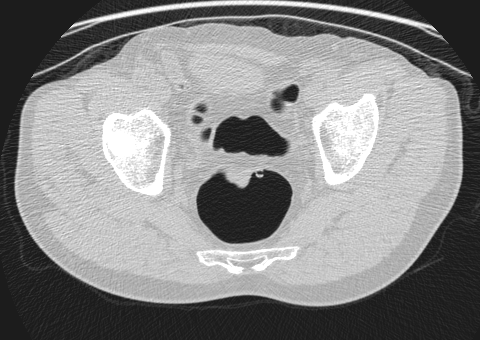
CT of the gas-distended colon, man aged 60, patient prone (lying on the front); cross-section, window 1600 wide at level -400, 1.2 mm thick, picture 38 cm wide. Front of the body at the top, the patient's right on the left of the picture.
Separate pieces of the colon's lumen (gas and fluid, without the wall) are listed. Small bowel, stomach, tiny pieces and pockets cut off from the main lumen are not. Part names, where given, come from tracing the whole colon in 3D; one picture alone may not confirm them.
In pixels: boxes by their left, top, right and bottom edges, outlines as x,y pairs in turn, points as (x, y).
Level: about 12 cm below the top of the iliac crests. Colon lumen: 3 pieces.
1. Rectum, across the midline: (l=197, t=170, r=291, b=242); 4.2 cm wide; gas only.
2. Sigmoid colon, near the midline: (l=214, t=116, r=286, b=155); 2.7 cm wide; no fluid.
3. Sigmoid colon, on the patient's left: (l=279, t=85, r=298, b=100); 1.0 cm wide; filled with gas.